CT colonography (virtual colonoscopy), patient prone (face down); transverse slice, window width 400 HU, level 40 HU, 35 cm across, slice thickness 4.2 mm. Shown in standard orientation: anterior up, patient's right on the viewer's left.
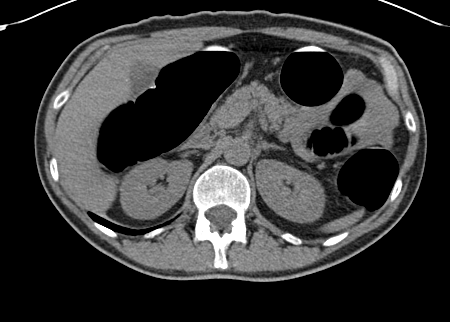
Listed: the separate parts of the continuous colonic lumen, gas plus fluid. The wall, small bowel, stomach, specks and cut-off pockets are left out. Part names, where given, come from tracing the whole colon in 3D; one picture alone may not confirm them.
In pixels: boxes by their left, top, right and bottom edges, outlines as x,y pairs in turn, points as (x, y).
Height: about 13 cm above the iliac crests. Colon lumen: 4 pieces.
1. Transverse colon running into the hepatic flexure, on the patient's right: outline (208,47,226,49,236,58,238,69,193,129,178,143,153,156,139,159,133,155,133,162,119,168,109,167,101,157,101,143,111,117,131,103,135,106,146,92,155,90,165,68,204,53); 4.6 cm wide; under 5% fluid, tagged (280 HU), up to 5 mm deep, fluid at (l=206, t=47, r=226, b=52).
2. Transverse colon, on the patient's left: (l=281, t=47, r=341, b=104); 4.2 cm wide; about 5% fluid, contrast-tagged, about 340 HU, up to 5 mm deep, fluid at (l=299, t=47, r=321, b=52).
3. Transverse colon, on the patient's left: (l=336, t=98, r=360, b=120); 1.4 cm wide; gas only.
4. Descending colon, on the patient's left: (l=339, t=150, r=397, b=208); 3.9 cm wide; gas-filled, no fluid.